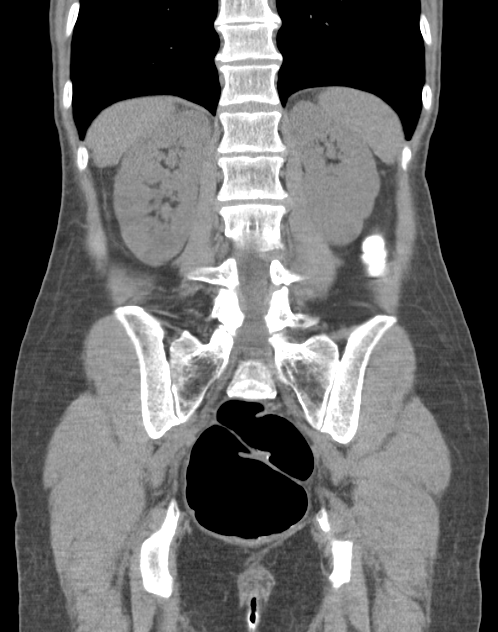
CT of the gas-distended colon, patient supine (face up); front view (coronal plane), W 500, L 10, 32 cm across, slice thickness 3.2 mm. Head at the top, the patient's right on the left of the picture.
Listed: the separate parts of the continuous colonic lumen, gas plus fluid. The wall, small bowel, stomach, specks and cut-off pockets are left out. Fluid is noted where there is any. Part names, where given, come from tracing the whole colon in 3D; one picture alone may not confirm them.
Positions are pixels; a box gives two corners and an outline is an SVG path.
The open lumen of the colon shows in 3 places.
1. Rectum near the sigmoid colon, across the midline: x1=187 y1=427 x2=305 y2=536; 4.9 cm wide.
2. Sigmoid colon, near the midline: outline M235 401L259 405L261 409L253 415L255 420L276 416L294 428L311 454L312 467L306 477H296L285 471L271 461L272 452L268 448L252 445L233 427L219 420L221 407Z; 2.3 cm wide.
3. Descending colon, on the patient's left: x1=365 y1=238 x2=380 y2=258; 1.0 cm wide; fluid-filled, almost no gas, contrast-tagged, about 1030 HU.